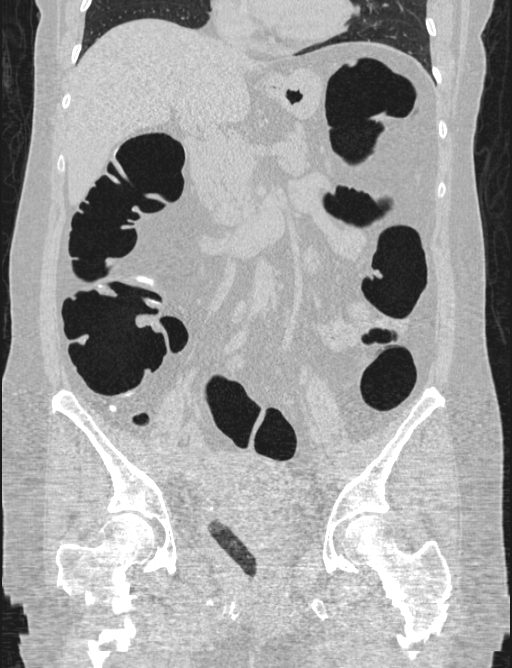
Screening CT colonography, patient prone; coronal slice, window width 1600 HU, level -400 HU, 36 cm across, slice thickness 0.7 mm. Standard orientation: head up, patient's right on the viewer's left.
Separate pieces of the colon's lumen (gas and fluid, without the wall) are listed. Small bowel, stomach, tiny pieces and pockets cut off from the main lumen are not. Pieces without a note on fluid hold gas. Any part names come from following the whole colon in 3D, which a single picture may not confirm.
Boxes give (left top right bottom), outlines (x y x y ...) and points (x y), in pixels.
8 separate pieces of colon lumen.
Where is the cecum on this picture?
On the patient's right, (62 282 165 394), 4.6 cm wide, gas-filled; some tagged residue lies along the wall.
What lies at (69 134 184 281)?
Transverse colon running into the right colic (hepatic) flexure, 4.0 cm wide.
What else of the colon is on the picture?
Sigmoid colon, near the midline, outline (216 376 239 384 248 398 259 408 245 447 238 446 217 426 214 419 207 399 207 385), 3.0 cm wide.
Sigmoid colon, near the midline, (255 408 295 459), 2.7 cm wide.
Transverse colon, on the patient's left, outline (338 186 367 194 377 205 386 203 388 205 387 209 383 211 382 215 361 226 336 217 325 208 324 199 328 193 334 196), 2.2 cm wide.
Descending colon running into the left colic (splenic) flexure, on the patient's left, outline (361 58 380 62 404 77 415 97 405 116 388 115 382 110 367 118 377 121 382 129 371 151 353 163 334 151 330 138 333 127 329 125 325 106 331 76 344 65 355 66), 3.9 cm wide.
Sigmoid-descending junction, on the patient's left, (361 347 415 410), 3.4 cm wide.
Descending colon, on the patient's left, (362 226 426 318), 3.4 cm wide.